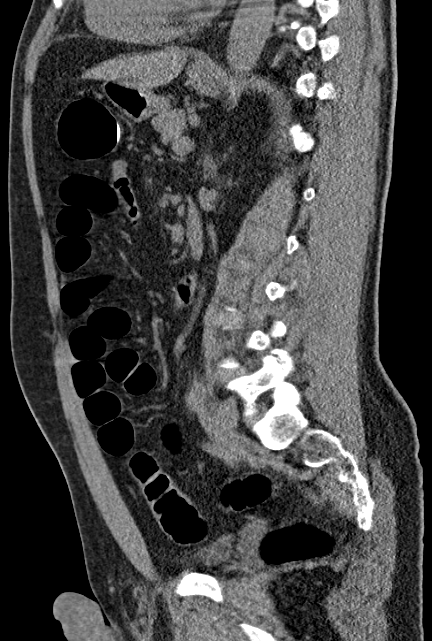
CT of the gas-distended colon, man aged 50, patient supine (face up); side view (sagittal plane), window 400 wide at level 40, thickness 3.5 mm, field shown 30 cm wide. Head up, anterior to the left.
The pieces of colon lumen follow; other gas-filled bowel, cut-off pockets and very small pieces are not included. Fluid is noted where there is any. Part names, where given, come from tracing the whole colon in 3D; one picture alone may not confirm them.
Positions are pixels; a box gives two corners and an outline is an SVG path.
The plane lies 2 cm left of the midline. Colon lumen: 7 pieces.
Transverse colon at x1=59 y1=101 x2=119 y2=157: 3.7 cm wide, a little fluid, tagged (450 HU), up to 3 mm deep, fluid at x1=116 y1=124 x2=119 y2=139. Sigmoid colon at x1=132 y1=455 x2=156 y2=478: 1.2 cm wide. Sigmoid colon at x1=146 y1=475 x2=167 y2=498: 0.8 cm wide. Sigmoid colon at x1=155 y1=490 x2=174 y2=510: 0.5 cm wide. Sigmoid colon at outline M179 498L195 511L196 526L201 524L204 528L203 534L196 540L178 541L166 530L162 523L164 514Z: 2.2 cm wide. Sigmoid colon at outline M255 476H260L268 482L269 490L262 500L251 504L245 502L238 509L234 507L229 496L225 499L226 501L224 500L223 496L225 491L228 493L234 483H243Z: 1.7 cm wide. Rectum at x1=265 y1=528 x2=327 y2=561: 1.9 cm wide.